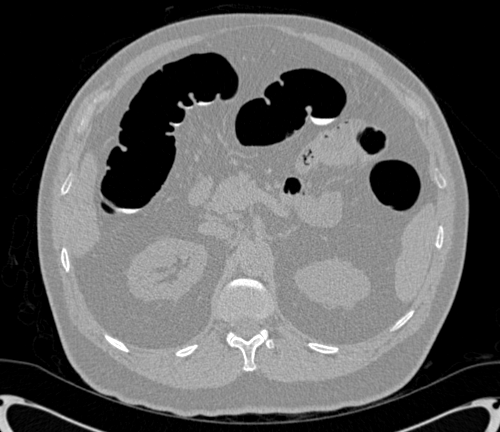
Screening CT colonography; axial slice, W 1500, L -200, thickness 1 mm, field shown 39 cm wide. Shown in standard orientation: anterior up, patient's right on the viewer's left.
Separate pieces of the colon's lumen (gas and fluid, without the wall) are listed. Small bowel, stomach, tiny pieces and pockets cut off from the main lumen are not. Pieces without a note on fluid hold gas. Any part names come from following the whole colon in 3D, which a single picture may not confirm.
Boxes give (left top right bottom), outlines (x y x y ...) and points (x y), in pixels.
The fluid lies against the back wall of the bowel, so the patient is supine (face up).
Level: about 12 cm above the iliac crests. Colon lumen: 3 pieces.
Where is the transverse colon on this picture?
Transverse colon running into the hepatic flexure, on the patient's right, outline (207 53 220 55 230 65 237 77 234 93 222 98 217 92 211 100 197 101 189 91 190 105 178 100 176 105 183 110 183 117 178 122 169 121 173 130 164 132 173 136 175 149 165 179 142 206 116 205 102 193 101 186 111 169 107 164 111 151 115 147 122 152 128 149 119 136 130 103 148 77 158 70 162 72 165 65), 4.0 cm wide, gas-filled; some tagged residue lies along the wall; on the patient's left, outline (299 69 323 73 342 87 345 102 339 113 332 121 318 124 312 121 313 108 307 104 303 123 281 140 268 144 241 143 236 119 242 106 260 98 269 106 271 101 265 95 268 86 278 82 282 87 281 75), 3.2 cm wide, a little fluid, tagged (590 HU), up to 7 mm deep, fluid at (311 116 333 124).
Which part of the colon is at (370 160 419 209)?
Descending colon near the left colic (splenic) flexure, 3.5 cm wide.